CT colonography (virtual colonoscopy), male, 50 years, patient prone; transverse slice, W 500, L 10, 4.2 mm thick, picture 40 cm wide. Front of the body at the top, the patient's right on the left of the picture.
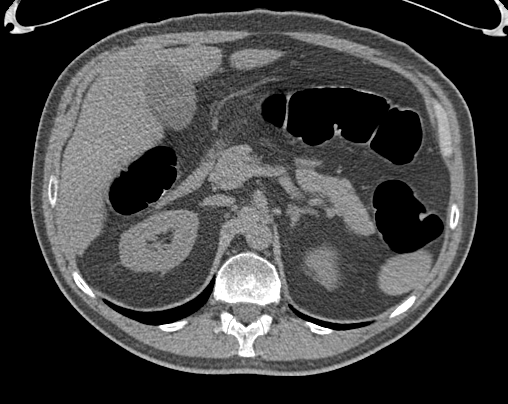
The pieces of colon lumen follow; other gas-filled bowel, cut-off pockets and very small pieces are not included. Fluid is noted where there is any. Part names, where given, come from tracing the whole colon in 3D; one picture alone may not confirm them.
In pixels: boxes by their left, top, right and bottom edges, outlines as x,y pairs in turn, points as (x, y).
Level: about 16 cm above the top of the iliac crests. 5 separate pieces of colon lumen.
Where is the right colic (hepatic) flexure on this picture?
On the patient's right, outline (158,148,167,149,173,155,174,163,164,163,174,169,173,180,167,188,160,188,161,192,156,199,142,199,144,207,131,212,120,212,111,201,111,193,116,182,146,154), 2.8 cm wide.
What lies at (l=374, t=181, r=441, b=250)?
Descending colon near the left colic (splenic) flexure, 3.1 cm wide.
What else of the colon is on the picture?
Transverse colon, near the midline, (l=264, t=97, r=284, b=123), 1.5 cm wide.
Transverse colon, on the patient's left, (l=288, t=89, r=386, b=143), 3.5 cm wide.
Transverse colon near the left colic (splenic) flexure, on the patient's left, (l=371, t=109, r=420, b=162), 3.2 cm wide.